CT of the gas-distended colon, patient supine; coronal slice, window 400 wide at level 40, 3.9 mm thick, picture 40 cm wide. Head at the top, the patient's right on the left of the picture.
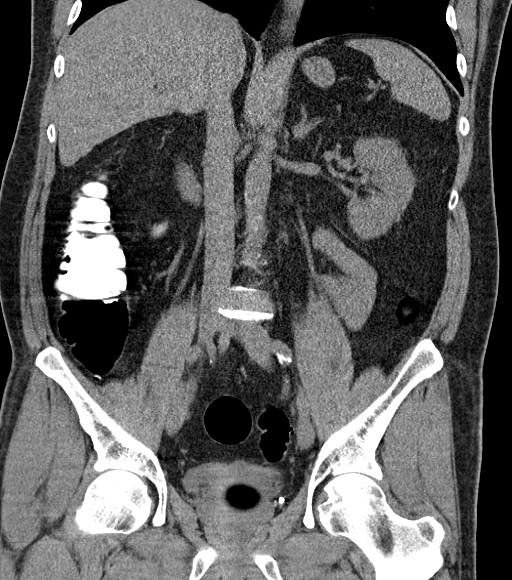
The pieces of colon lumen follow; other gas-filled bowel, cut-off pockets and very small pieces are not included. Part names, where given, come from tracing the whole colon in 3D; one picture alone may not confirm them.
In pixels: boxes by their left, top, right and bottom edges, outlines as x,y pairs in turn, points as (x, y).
4 separate pieces of colon lumen.
Ascending colon near the cecum, on the patient's right, at (l=56, t=182, r=125, b=299): 3.9 cm wide, fluid-filled, almost no gas, tagged bright, near 670 HU. Cecum, on the patient's right, at (l=61, t=300, r=126, b=370): 3.7 cm wide, gas-filled; some tagged residue lies along the wall. Rectosigmoid region, near the midline, at (l=205, t=398, r=250, b=443): 3.4 cm wide, no fluid. Sigmoid colon, near the midline, at outline (271,412,280,413,285,419,286,425,291,429,286,431,287,440,283,442,283,450,277,458,270,458,262,446,262,437,269,428,266,426,262,427,260,419): 1.7 cm wide, no fluid.